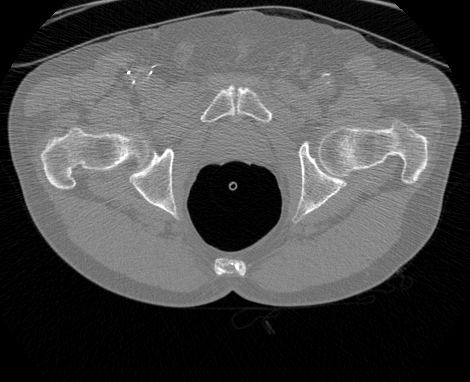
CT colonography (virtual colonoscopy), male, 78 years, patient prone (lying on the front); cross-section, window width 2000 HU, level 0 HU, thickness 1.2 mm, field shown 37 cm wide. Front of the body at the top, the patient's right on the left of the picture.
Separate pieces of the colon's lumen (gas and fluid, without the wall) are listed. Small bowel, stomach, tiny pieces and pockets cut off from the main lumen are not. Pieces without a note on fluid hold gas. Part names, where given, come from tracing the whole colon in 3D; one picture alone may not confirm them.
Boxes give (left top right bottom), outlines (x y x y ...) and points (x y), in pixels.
The slice lies about 16 cm below the top of the iliac crests. One piece of colon lumen.
1. Rectum, across the midline: (188 162 281 250); 6.5 cm wide.